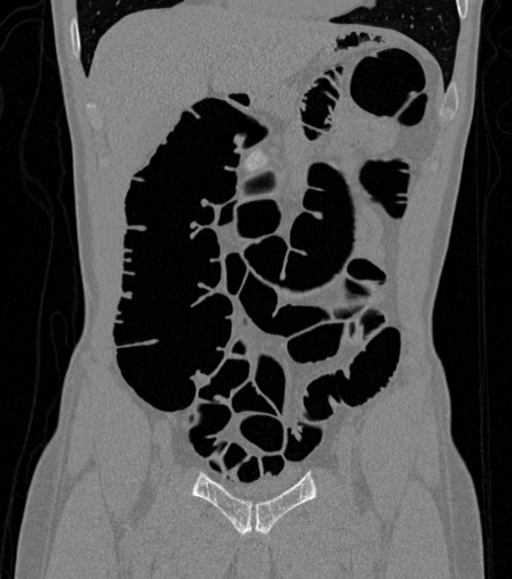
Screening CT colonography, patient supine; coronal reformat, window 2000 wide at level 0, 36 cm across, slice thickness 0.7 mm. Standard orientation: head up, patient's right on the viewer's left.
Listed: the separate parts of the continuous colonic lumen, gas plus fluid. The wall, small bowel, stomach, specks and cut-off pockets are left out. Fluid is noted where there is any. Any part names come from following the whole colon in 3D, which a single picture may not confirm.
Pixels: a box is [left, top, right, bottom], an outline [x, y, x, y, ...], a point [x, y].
The open lumen of the colon shows in 9 places.
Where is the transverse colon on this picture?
Near the midline, [238, 200, 279, 237], 2.4 cm wide; near the midline, [243, 176, 271, 196], 1.2 cm wide, a trace of fluid; on the patient's left, outline [319, 163, 334, 169, 346, 184, 352, 206, 353, 240, 349, 254, 330, 279, 311, 288, 291, 289, 265, 279, 250, 264, 245, 250, 272, 235, 282, 239, 286, 249, 278, 275, 280, 281, 286, 278, 290, 251, 308, 255, 304, 249, 291, 245, 290, 234, 302, 213, 323, 219, 322, 212, 303, 204, 307, 190, 324, 190, 308, 182, 311, 166], 3.3 cm wide; near the midline, [248, 151, 272, 170], 1.1 cm wide, fluid-filled, almost no gas, tagged (240 HU).
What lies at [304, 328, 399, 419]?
Sigmoid colon, 2.7 cm wide.
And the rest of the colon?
Stretch from the right colic (hepatic) flexure to the cecum, on the patient's right, outline [212, 98, 266, 133, 250, 146, 245, 132, 233, 135, 238, 162, 222, 167, 235, 173, 234, 194, 222, 203, 201, 198, 213, 219, 189, 223, 190, 229, 196, 226, 188, 234, 191, 240, 203, 229, 215, 233, 219, 253, 208, 261, 220, 267, 215, 286, 196, 283, 207, 291, 189, 306, 215, 293, 225, 296, 230, 332, 225, 345, 215, 347, 223, 353, 215, 368, 196, 369, 188, 378, 195, 388, 192, 401, 166, 411, 137, 393, 117, 360, 118, 348, 159, 341, 115, 341, 115, 323, 124, 322, 117, 319, 121, 298, 133, 295, 123, 289, 123, 274, 136, 273, 124, 269, 124, 262, 132, 261, 125, 253, 133, 252, 125, 247, 125, 235, 147, 229, 128, 224, 125, 201, 132, 180, 145, 181, 134, 175, 168, 142, 184, 111, 199, 119, 193, 106], 4.7 cm wide.
Left colic (splenic) flexure, on the patient's left, [351, 49, 424, 115], 3.9 cm wide.
Descending colon, on the patient's left, [360, 160, 408, 217], 2.5 cm wide.
Descending colon running into the left colic (splenic) flexure, on the patient's left, outline [421, 94, 425, 94, 426, 99, 424, 102, 423, 113, 420, 120, 413, 124, 405, 124, 401, 122, 399, 120, 399, 117, 403, 111], 1.3 cm wide.